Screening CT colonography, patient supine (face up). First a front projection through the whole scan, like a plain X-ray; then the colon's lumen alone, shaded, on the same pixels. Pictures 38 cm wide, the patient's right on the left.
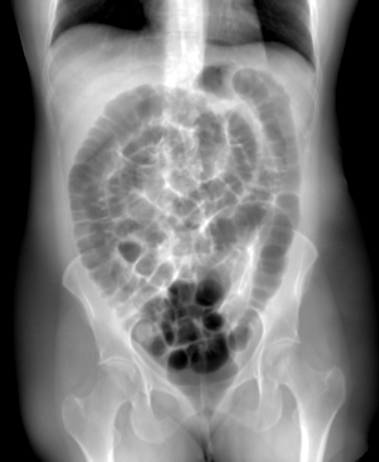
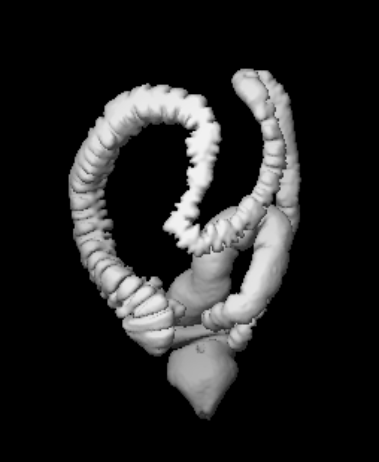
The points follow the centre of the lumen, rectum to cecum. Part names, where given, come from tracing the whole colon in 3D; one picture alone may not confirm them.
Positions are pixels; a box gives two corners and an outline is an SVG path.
Rectum: (x=208, y=410) to (x=220, y=376) to (x=212, y=350) to (x=203, y=334).
Upper rectum or lowest sigmoid colon: (x=203, y=334) to (x=186, y=305) to (x=195, y=298).
Sigmoid colon: (x=195, y=298) to (x=211, y=278) to (x=220, y=241) to (x=251, y=219) to (x=275, y=241) to (x=265, y=274) to (x=244, y=306) to (x=216, y=320) to (x=215, y=323) to (x=241, y=326) to (x=238, y=343) to (x=254, y=317) to (x=258, y=310).
Sigmoid-descending junction: (x=258, y=310) to (x=269, y=273) to (x=280, y=242) to (x=287, y=223).
Descending colon: (x=287, y=223) to (x=289, y=190) to (x=286, y=151) to (x=277, y=113) to (x=274, y=103).
Left colic (splenic) flexure: (x=274, y=103) to (x=247, y=80) to (x=253, y=97).
Transverse colon: (x=253, y=97) to (x=272, y=130) to (x=273, y=169) to (x=255, y=202) to (x=231, y=229) to (x=196, y=242) to (x=187, y=209) to (x=203, y=172) to (x=206, y=134) to (x=181, y=109).
Right colic (hepatic) flexure: (x=181, y=109) to (x=144, y=108) to (x=114, y=132).
Ascending colon: (x=114, y=132) to (x=92, y=162) to (x=85, y=191) to (x=91, y=230) to (x=101, y=263) to (x=105, y=271).
Upper cecum or lowest ascending colon: (x=105, y=271) to (x=132, y=293).
Cecum: (x=132, y=293) to (x=156, y=321) to (x=156, y=330).
Length along the centre, lowest rectum to cecum: 164 cm. Lumen volume: 1,410 mL gas, 50 mL fluid. The lumen is widest in the upper rectum or lowest sigmoid colon (4.5 cm). Above the iliac crests, the splenic flexure rises 14 cm and the hepatic flexure 11 cm.